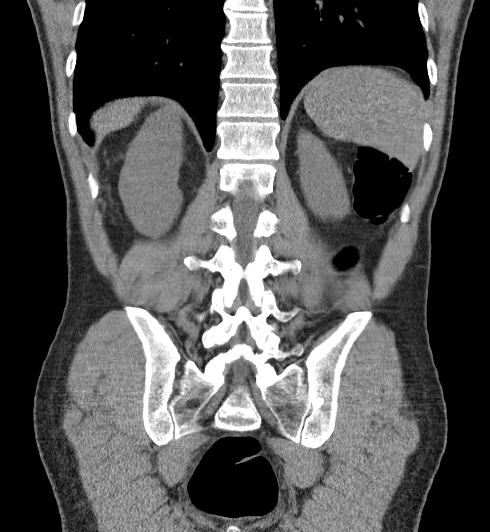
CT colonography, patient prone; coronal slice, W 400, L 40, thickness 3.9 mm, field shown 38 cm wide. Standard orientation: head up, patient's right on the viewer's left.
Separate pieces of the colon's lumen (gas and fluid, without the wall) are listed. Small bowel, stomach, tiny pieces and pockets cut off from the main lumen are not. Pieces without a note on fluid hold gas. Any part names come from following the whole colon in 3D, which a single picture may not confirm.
Pixels: a box is [left, top, right, bottom], an outline [x, y, x, y, ...], a point [x, y].
The open lumen of the colon shows in 2 places.
1. Rectum, near the midline: [189, 440, 276, 516]; 4.1 cm wide.
2. Colon, on the patient's left: [354, 150, 408, 216]; 3.5 cm wide.